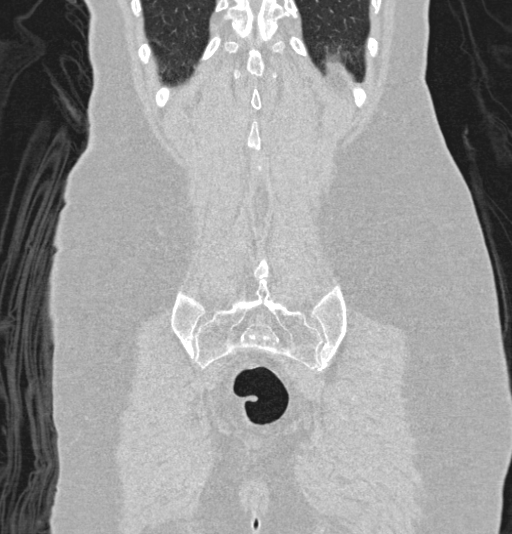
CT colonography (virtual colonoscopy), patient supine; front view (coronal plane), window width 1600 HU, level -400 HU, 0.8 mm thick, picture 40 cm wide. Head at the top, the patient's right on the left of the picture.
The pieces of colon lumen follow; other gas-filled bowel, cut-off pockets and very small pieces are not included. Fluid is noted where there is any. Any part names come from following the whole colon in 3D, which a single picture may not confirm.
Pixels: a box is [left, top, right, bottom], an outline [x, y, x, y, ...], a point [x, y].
One piece of colon lumen.
1. Rectum near the sigmoid colon, near the midline: [234, 368, 287, 423]; 2.3 cm wide.